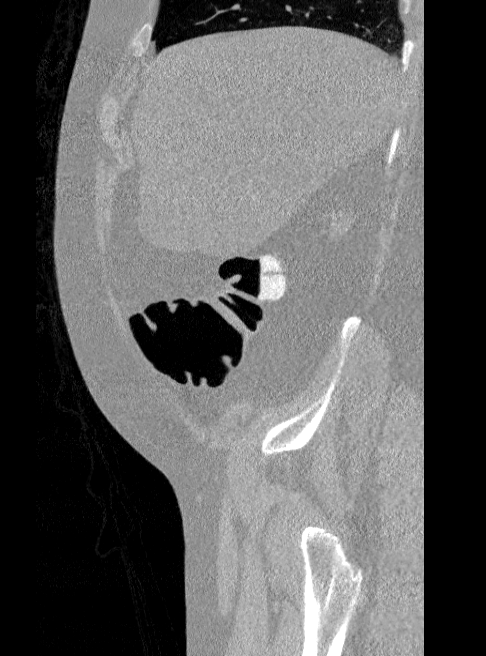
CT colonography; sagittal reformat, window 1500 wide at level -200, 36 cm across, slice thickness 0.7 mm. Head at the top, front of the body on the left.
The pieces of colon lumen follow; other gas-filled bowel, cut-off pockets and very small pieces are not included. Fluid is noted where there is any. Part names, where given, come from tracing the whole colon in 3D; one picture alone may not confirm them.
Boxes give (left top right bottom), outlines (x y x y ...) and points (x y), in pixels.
Patient supine (lying on the back): fluid settles along the back wall.
The plane lies 12 cm right of the midline. 3 separate pieces of colon lumen.
1. Loop of colon: outline (182 299 192 307 200 302 207 304 240 335 237 363 232 364 229 354 219 356 226 369 219 384 210 385 204 376 195 384 192 373 186 369 186 381 177 381 148 359 134 336 131 317 139 314 153 334 158 327 146 314 146 308 165 302 173 314 179 305 174 301); 4.7 cm wide.
2. Loop of colon: (219 258 284 297); 2.9 cm wide; 50% of it is fluid, tagged (420 HU), up to 22 mm deep, fluid at (256 258 284 297).
3. Loop of colon: outline (229 294 238 296 239 298 254 304 260 310 265 310 261 312 261 317 259 319 254 320 254 330 252 330 251 328 250 329 231 307 219 299 221 298 228 302 229 304 235 306 236 302); 1.4 cm wide.